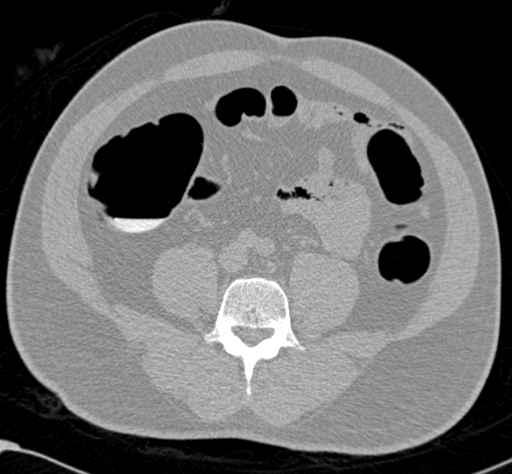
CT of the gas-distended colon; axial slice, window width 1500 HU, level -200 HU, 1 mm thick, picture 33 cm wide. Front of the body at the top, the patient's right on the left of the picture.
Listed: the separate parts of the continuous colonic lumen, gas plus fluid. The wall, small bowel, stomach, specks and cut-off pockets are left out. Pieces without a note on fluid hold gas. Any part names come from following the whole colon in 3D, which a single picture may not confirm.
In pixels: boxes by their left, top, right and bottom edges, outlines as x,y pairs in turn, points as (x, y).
Patient supine (lying on the back): fluid settles along the back wall.
Height: at the iliac crests. Colon lumen: 3 pieces.
| Part | Side | Place | Width | Content |
| --- | --- | --- | --- | --- |
| cecum near the ascending colon | on the patient's right | (l=88, t=113, r=202, b=232) | 5.6 cm | fluid fills about 5%, tagged (420 HU), up to 11 mm deep, fluid at (l=110, t=216, r=163, b=232) |
| descending colon near the sigmoid colon | on the patient's left | (l=367, t=130, r=422, b=203) | 2.7 cm | gas |
| descending colon | on the patient's left | (l=379, t=236, r=429, b=282) | 2.6 cm | gas |